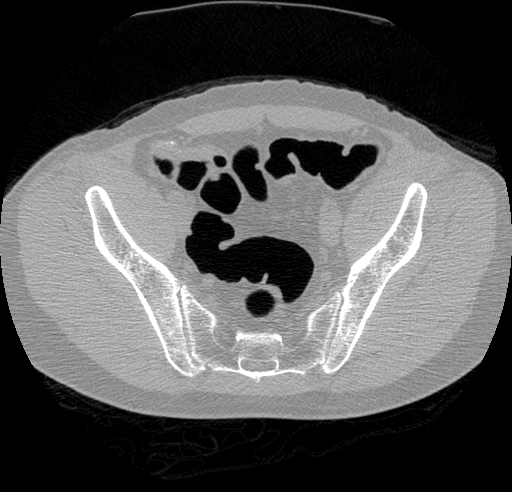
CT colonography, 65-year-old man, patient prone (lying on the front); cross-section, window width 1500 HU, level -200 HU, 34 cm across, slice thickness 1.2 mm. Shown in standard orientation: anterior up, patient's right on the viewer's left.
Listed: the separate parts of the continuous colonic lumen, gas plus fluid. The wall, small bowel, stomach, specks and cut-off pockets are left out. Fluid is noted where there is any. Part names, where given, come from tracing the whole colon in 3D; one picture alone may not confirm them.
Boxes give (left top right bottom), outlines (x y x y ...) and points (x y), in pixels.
Level: about 9 cm below the top of the iliac crests. Colon lumen: 4 pieces.
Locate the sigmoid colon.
Sigmoid colon near the rectum, across the midline, outline (199 213 217 215 232 228 233 235 218 242 220 251 264 237 302 248 313 266 302 291 286 301 280 285 267 282 266 271 258 281 244 275 228 281 232 279 200 270 186 247), 2.8 cm wide; near the midline, (201 174 240 213), 2.0 cm wide; on the patient's left, outline (280 139 332 142 342 146 340 154 344 157 350 154 354 146 371 146 375 148 375 158 353 179 335 188 326 182 319 171 312 174 305 170 297 155 289 151 286 158 294 171 276 177 265 165 271 157 270 146), 2.1 cm wide.
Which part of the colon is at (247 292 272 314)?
Upper rectum or lowest sigmoid colon, 1.2 cm wide.
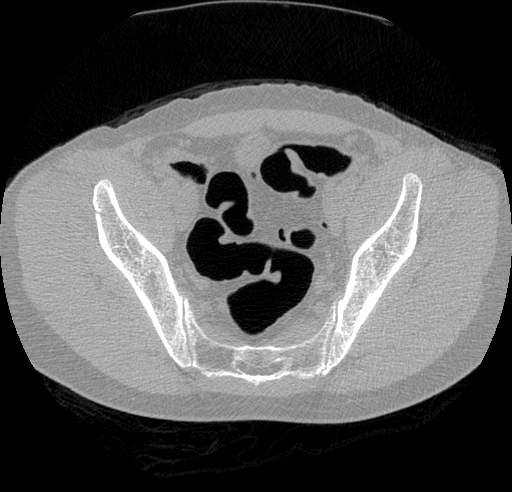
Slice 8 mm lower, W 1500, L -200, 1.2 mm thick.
Colon lumen: 5 pieces.
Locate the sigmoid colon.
Sigmoid colon near the rectum, across the midline, outline (204 218 216 221 222 228 217 238 220 245 255 243 272 252 287 251 306 257 313 268 300 300 260 331 250 333 243 329 231 313 228 297 263 280 276 285 282 272 271 270 270 256 259 273 245 268 237 276 222 279 201 274 187 245 196 223), 3.0 cm wide; near the midline, outline (223 172 236 174 245 189 247 200 245 216 252 224 252 228 246 234 235 233 223 218 225 211 236 203 232 199 223 200 216 207 211 206 206 200 211 179), 1.9 cm wide; near the midline, outline (281 151 289 161 290 172 304 178 305 184 314 190 310 195 305 196 300 194 298 189 286 191 277 190 263 178 261 166 264 160), 1.9 cm wide; on the patient's left, outline (291 145 332 149 343 157 345 156 349 159 349 162 344 168 331 174 327 174 324 171 315 171 308 168 299 154 291 147 280 149 284 146), 1.7 cm wide; on the patient's left, (291 230 313 247), 1.1 cm wide.
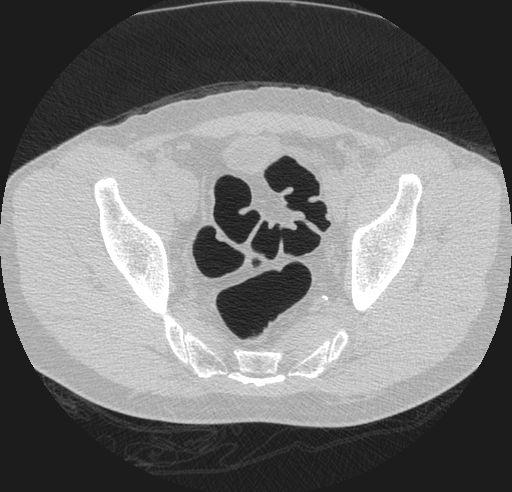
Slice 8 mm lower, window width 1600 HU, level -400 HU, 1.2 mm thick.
5 separate pieces of colon lumen.
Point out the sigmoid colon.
On the patient's right, outline (206 227 214 229 214 238 217 241 227 244 242 255 243 258 239 266 218 276 209 276 202 272 197 264 193 248 195 241 199 237 197 236 199 232), 2.3 cm wide; near the midline, (214 176 259 242), 2.2 cm wide; near the midline, outline (295 221 302 222 308 229 319 236 317 245 310 251 298 255 285 252 284 238 281 236 273 258 267 257 264 252 260 252 253 247 252 241 264 222 267 223 269 230 275 225 280 231 282 229 294 231 298 227), 1.6 cm wide; on the patient's left, outline (285 156 310 173 318 184 318 194 308 196 306 201 308 203 319 201 324 205 323 216 329 222 324 230 306 218 302 210 288 206 289 202 285 196 294 191 293 186 289 185 276 191 269 184 265 176 266 170), 1.8 cm wide.
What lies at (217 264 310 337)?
Rectum near the sigmoid colon, 3.2 cm wide.